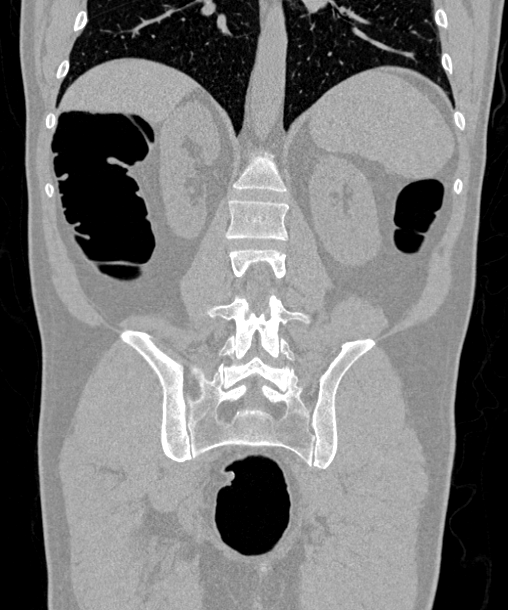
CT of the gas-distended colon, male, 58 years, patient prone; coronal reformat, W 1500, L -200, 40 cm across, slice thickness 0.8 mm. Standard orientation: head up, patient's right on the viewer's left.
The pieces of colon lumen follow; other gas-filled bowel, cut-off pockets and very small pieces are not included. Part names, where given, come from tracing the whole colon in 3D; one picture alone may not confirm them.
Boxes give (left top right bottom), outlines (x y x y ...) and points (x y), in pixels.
The open lumen of the colon shows in 5 places.
1. Hepatic flexure running into the ascending colon, on the patient's right: (52 112 154 263); 5.1 cm wide; no fluid.
2. Ascending colon near the cecum, on the patient's right: (99 265 138 278); 1.1 cm wide; no fluid.
3. Hepatic flexure, on the patient's right: (132 116 153 141); 0.6 cm wide; filled with gas.
4. Rectum, near the midline: (216 456 289 554); 5.6 cm wide; gas only.
5. Descending colon, on the patient's left: (394 179 443 252); 3.0 cm wide; gas-filled, no fluid.